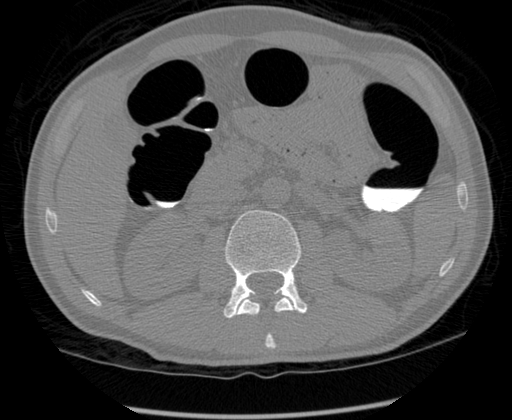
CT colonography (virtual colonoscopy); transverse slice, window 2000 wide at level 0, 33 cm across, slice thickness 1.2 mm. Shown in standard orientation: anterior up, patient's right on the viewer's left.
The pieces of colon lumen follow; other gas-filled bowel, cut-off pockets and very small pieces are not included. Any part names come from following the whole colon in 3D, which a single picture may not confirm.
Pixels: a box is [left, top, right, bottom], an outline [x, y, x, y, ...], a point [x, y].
Position: supine (face up), as the fluid layers on the posterior side.
Height: about 8 cm above the top of the iliac crests. Colon lumen: 5 pieces.
1. Transverse colon running into the right colic (hepatic) flexure, on the patient's right: [128, 60, 203, 125]; 3.3 cm wide; no fluid.
2. Right colic (hepatic) flexure running into the ascending colon, on the patient's right: [128, 126, 210, 208]; 3.8 cm wide; under 5% fluid, contrast-tagged, about 1090 HU, up to 6 mm deep, fluid at [156, 199, 179, 207].
3. Right colic (hepatic) flexure, on the patient's right: [184, 102, 217, 127]; 1.6 cm wide; gas-filled, no fluid.
4. Transverse colon, near the midline: [245, 49, 307, 105]; 3.7 cm wide; gas-filled, no fluid.
5. Descending colon, on the patient's left: [364, 84, 437, 211]; 3.5 cm wide; about 20% fluid, tagged (1180 HU), up to 18 mm deep, fluid at [365, 185, 422, 211].